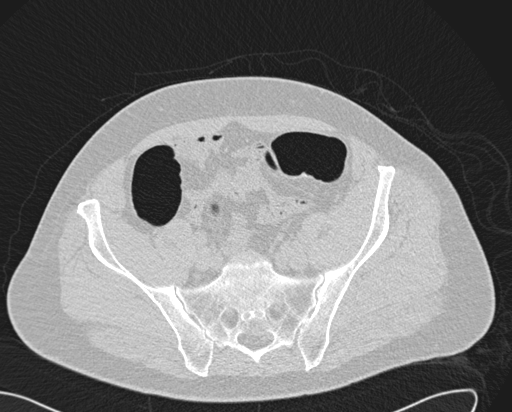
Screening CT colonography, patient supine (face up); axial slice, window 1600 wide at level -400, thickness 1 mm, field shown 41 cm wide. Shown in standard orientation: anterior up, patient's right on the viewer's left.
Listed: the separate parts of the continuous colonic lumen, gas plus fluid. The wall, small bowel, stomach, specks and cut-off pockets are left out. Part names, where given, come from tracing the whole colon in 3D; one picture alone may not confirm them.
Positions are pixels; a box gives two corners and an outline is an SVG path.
The slice lies about 7 cm below the top of the iliac crests. The open lumen of the colon shows in 2 places.
1. Colonic loop, on the patient's right: x1=132 y1=146 x2=180 y2=225; 3.8 cm wide; filled with gas.
2. Colonic loop, on the patient's left: x1=272 y1=132 x2=345 y2=181; 3.3 cm wide; gas-filled, no fluid.